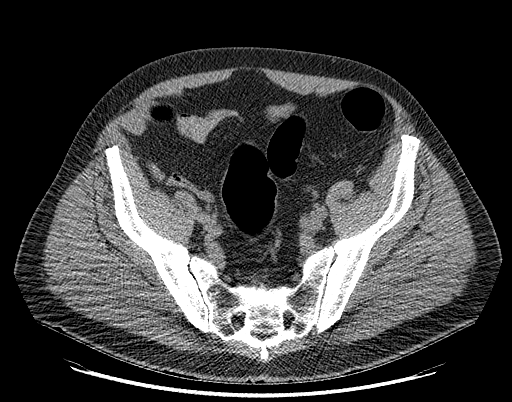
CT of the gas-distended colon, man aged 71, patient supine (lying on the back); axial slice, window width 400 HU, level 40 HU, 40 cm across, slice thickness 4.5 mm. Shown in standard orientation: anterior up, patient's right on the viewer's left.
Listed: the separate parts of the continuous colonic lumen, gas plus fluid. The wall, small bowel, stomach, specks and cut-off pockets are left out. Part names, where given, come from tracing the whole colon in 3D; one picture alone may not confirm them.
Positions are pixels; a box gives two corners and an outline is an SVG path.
Height: about 9 cm below the iliac crests. Colon lumen: 3 pieces.
| Part | Side | Place | Width | Content |
| --- | --- | --- | --- | --- |
| rectosigmoid region | near the midline | x1=223 y1=148 x2=275 y2=229 | 3.8 cm | gas only |
| sigmoid colon | near the midline | x1=268 y1=120 x2=302 y2=174 | 2.3 cm | gas only |
| sigmoid colon near the descending colon | on the patient's left | x1=343 y1=89 x2=383 y2=128 | 2.8 cm | no fluid |